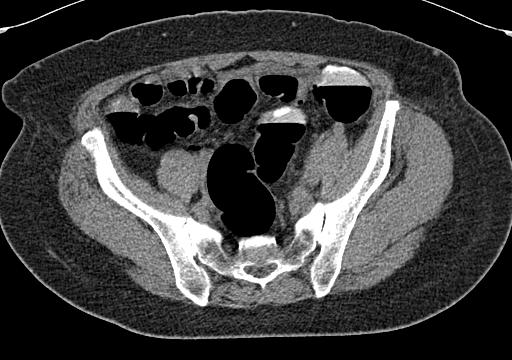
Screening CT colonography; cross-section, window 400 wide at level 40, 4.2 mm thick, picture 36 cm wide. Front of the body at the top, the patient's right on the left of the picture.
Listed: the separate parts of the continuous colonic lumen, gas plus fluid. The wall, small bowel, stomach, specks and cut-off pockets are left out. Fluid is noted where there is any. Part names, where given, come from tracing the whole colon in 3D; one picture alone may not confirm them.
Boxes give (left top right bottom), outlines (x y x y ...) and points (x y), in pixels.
The fluid lies against the anterior wall of the bowel, so the patient is prone.
Height: about 5 cm below the top of the iliac crests. Colon lumen: 4 pieces.
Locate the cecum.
On the patient's right, outline (120 95 128 96 131 99 135 109 133 119 136 122 140 117 143 118 144 127 139 137 135 136 131 139 128 138 119 131 112 119 110 104 117 96), 1.7 cm wide, about 40% fluid, not tagged, about 60 HU, up to 15 mm deep, fluid at (110 95 135 115).
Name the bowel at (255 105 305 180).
Sigmoid colon, 2.5 cm wide, about 30% fluid, about 150 HU, up to 15 mm deep, fluid at (259 105 305 126).
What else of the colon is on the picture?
Rectosigmoid region, near the midline, (208 147 273 232), 3.4 cm wide.
Junction of the sigmoid and descending colon, on the patient's left, (313 63 371 121), 3.0 cm wide, 45% of it is fluid, near 150 HU, up to 19 mm deep, fluid at (313 63 371 89).